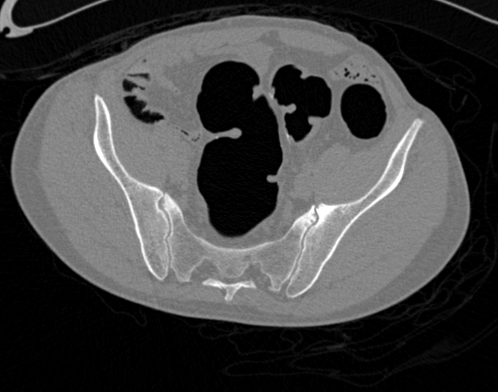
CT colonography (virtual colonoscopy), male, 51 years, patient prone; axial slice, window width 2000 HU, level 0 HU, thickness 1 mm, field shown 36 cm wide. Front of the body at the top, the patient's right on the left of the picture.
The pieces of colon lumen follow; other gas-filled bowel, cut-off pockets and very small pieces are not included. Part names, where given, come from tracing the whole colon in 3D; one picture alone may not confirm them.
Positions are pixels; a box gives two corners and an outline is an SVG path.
The slice lies about 8 cm below the iliac crests. 3 separate pieces of colon lumen.
1. Sigmoid colon near the rectum, near the midline: x1=197 y1=62 x2=281 y2=235; 4.9 cm wide; gas-filled, no fluid.
2. Sigmoid colon, on the patient's left: outline M288 65L300 71L299 77L303 80L311 76L322 79L330 91L328 113L324 116L308 115L307 122L311 126L304 136L297 140L289 133L285 120V115L293 113L297 106L293 102L279 103L275 97L276 89L272 84L278 70Z; 2.6 cm wide; no fluid.
3. Sigmoid colon, on the patient's left: x1=341 y1=84 x2=385 y2=138; 3.1 cm wide; gas-filled, no fluid.